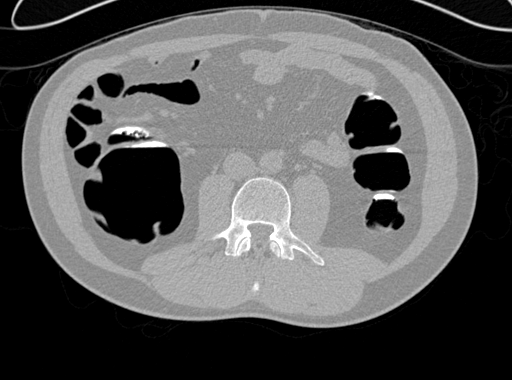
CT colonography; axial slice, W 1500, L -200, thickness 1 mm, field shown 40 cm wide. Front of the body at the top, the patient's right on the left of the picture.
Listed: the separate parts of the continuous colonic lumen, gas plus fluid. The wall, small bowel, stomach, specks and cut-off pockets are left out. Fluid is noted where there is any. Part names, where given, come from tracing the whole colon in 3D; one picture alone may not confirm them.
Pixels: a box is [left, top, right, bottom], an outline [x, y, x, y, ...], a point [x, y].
Position: prone (lying on the front), as the fluid layers on the front side.
Level: about 5 cm above the iliac crests. 5 separate pieces of colon lumen.
Cecum near the ascending colon, on the patient's right, at [84, 141, 183, 242]: 6.0 cm wide, a little fluid, tagged bright, near 770 HU, up to 6 mm deep, fluid at [132, 141, 167, 148]. Cecum, on the patient's right, at outline [123, 127, 132, 127, 134, 133, 141, 133, 144, 130, 147, 134, 134, 134, 134, 139, 110, 143, 109, 138, 113, 135, 112, 132, 118, 128]: 1.1 cm wide, about 55% fluid, contrast-tagged, about 740 HU, up to 8 mm deep, fluid at [112, 127, 147, 136]. Transverse colon, on the patient's left, at [345, 92, 400, 148]: 3.2 cm wide, 5% of it is fluid, tagged bright, near 420 HU, up to 7 mm deep, fluid at [365, 92, 381, 100]. Transverse colon, on the patient's left, at [354, 147, 409, 189]: 2.9 cm wide, about 5% fluid, tagged (790 HU), up to 5 mm deep, fluid at [385, 147, 400, 153]. Descending colon, on the patient's left, at outline [379, 193, 386, 193, 393, 197, 392, 201, 396, 203, 396, 211, 402, 216, 403, 219, 402, 223, 397, 228, 392, 226, 393, 223, 391, 221, 386, 226, 377, 221, 373, 221, 372, 224, 367, 224, 369, 220, 366, 218, 367, 213, 373, 202, 374, 196]: 2.1 cm wide, 15% of it is fluid, tagged (940 HU), up to 7 mm deep, fluid at [374, 193, 393, 201].